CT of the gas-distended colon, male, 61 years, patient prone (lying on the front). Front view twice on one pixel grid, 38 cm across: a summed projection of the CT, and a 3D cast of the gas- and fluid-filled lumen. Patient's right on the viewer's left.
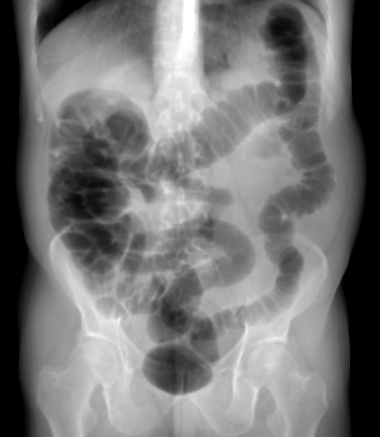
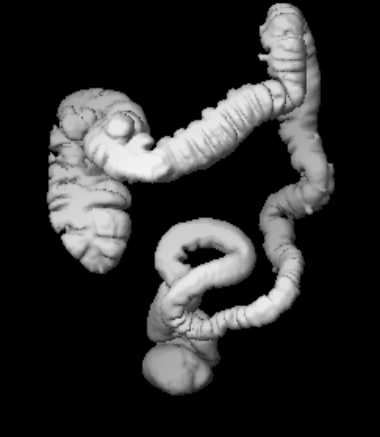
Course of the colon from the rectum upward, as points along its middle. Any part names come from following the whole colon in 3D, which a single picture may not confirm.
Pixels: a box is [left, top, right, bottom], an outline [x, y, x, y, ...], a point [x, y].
Rectum: [180, 385] -> [181, 356] -> [205, 342] -> [199, 326].
Upper rectum or lowest sigmoid colon: [199, 326] -> [164, 324] -> [175, 303].
Sigmoid colon: [175, 303] -> [181, 277] -> [174, 244] -> [212, 234] -> [243, 254] -> [223, 272] -> [187, 287] -> [171, 316] -> [202, 331] -> [235, 320] -> [266, 309] -> [287, 284] -> [289, 273].
Sigmoid-descending junction: [289, 273] -> [283, 259] -> [275, 229] -> [271, 215].
Descending colon: [271, 215] -> [299, 201] -> [318, 180] -> [306, 148] -> [301, 113] -> [301, 74] -> [293, 38].
Left colic (splenic) flexure: [293, 38] -> [280, 22] -> [291, 52] -> [291, 62].
Transverse colon: [291, 62] -> [284, 97] -> [252, 104] -> [224, 132] -> [191, 153] -> [159, 166] -> [121, 157] -> [116, 135] -> [128, 128].
Hepatic flexure: [128, 128] -> [99, 113] -> [78, 138].
Ascending colon: [78, 138] -> [81, 177].
Upper cecum or lowest ascending colon: [81, 177] -> [87, 202].
Cecum: [87, 202] -> [93, 234] -> [97, 243].
Centerline length 159 cm. Lumen volume: 1,750 mL gas, 20 mL fluid. Widest in the cecum, 4.3 cm. The splenic flexure is 20 cm and the hepatic flexure 11 cm above the iliac crests.